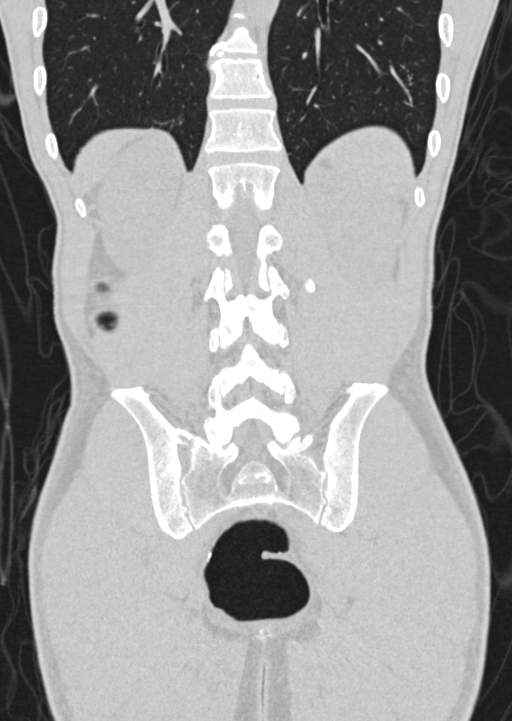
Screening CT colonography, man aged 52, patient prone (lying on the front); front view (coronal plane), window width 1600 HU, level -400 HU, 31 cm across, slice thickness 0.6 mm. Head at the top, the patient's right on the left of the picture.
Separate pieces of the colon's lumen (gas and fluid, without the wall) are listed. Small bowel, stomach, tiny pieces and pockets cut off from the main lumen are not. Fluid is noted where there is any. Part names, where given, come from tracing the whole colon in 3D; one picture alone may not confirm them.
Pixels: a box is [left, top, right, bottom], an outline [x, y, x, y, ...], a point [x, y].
Colon lumen: one piece.
1. Rectum near the sigmoid colon, near the midline: [205, 520, 308, 620]; 3.9 cm wide.